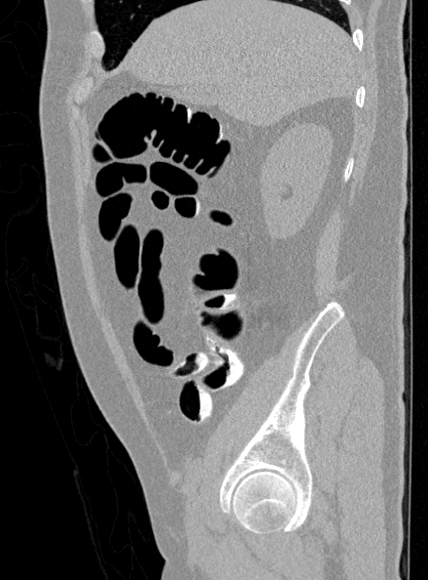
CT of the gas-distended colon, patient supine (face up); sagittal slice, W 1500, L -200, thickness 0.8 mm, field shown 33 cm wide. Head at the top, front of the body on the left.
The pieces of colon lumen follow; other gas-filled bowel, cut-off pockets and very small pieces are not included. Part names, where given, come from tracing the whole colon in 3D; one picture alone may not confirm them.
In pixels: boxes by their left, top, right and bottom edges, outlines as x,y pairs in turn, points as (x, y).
The plane lies 10 cm right of the midline. Colon lumen: 4 pieces.
| Part | Place | Width | Content |
| --- | --- | --- | --- |
| transverse colon near the hepatic flexure | (l=94, t=146, r=110, b=161) | 0.9 cm | gas only |
| hepatic flexure running into the ascending colon | outline (135,93,144,98,154,93,155,98,161,97,162,105,165,97,170,98,170,111,177,105,183,106,188,124,198,112,215,119,218,134,214,143,226,140,229,144,229,151,216,170,213,165,204,173,197,172,203,158,188,167,184,164,187,153,181,161,175,161,176,149,163,156,159,150,164,139,156,147,153,145,155,128,149,138,143,136,146,146,140,153,115,156,101,136,99,125,119,100) | 3.5 cm | gas, with bright residue at its wall |
| cecum near the ascending colon | (l=194, t=251, r=236, b=289) | 2.5 cm | no fluid |
| cecum | outline (204,313,205,317,207,315,214,318,219,318,226,314,232,313,236,315,240,322,240,326,238,328,239,330,228,338,223,336,221,333,219,333,220,330,215,326,215,324,212,321,206,324,203,323,205,317,202,314) | 1.6 cm | gas only |